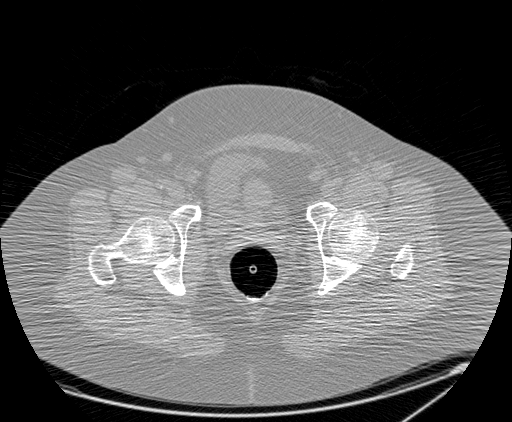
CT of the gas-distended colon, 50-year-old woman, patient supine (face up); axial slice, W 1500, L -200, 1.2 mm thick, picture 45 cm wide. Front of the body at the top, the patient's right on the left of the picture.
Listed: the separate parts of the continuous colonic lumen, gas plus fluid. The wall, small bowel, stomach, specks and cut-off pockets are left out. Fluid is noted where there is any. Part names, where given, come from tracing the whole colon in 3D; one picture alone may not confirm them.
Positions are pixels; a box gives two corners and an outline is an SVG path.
Level: about 15 cm below the iliac crests. One piece of colon lumen.
1. Rectum, near the midline: x1=231 y1=248 x2=276 y2=297; 2.6 cm wide; gas-filled; some tagged residue lies along the wall.